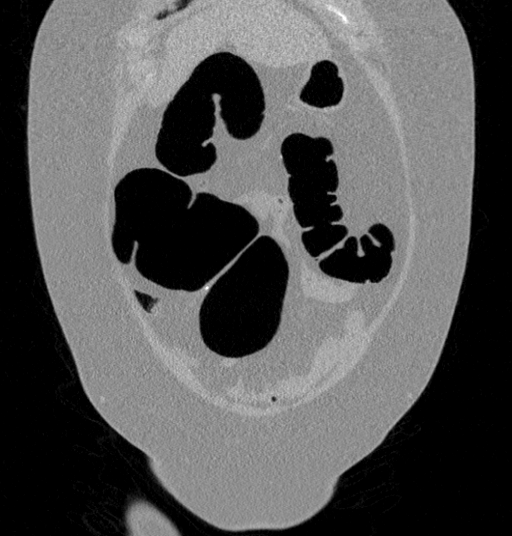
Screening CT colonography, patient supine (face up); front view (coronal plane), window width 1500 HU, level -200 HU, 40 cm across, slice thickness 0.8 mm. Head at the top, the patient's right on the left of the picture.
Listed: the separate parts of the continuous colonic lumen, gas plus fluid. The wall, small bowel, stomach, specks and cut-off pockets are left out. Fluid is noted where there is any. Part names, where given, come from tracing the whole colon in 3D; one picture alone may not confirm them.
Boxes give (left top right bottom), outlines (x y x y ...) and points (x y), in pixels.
The open lumen of the colon shows in 5 places.
1. Loop of colon, on the patient's right: (112 168 257 290); 6.3 cm wide.
2. Loop of colon, on the patient's right: outline (219 53 236 56 253 70 263 95 259 127 248 137 233 136 221 114 222 96 212 92 214 121 210 136 200 145 210 143 215 158 205 170 180 175 156 155 164 114 195 68); 3.8 cm wide.
3. Loop of colon, near the midline: (200 236 287 357); 5.9 cm wide.
4. Loop of colon, on the patient's left: outline (293 134 327 140 331 152 324 160 332 161 336 171 335 189 326 194 335 196 329 205 338 206 341 215 329 223 343 226 346 232 315 256 307 250 302 238 302 234 314 226 302 226 296 217 289 191 292 175 282 153 283 142); 3.2 cm wide.
5. Loop of colon, on the patient's left: outline (379 224 386 227 392 238 392 249 389 252 391 261 386 275 377 281 366 278 360 282 332 276 321 269 320 262 336 250 344 248 349 237 355 238 355 252 358 257 366 254 361 244 361 237 364 235 372 245 379 248 382 244 369 231 371 227); 2.3 cm wide.